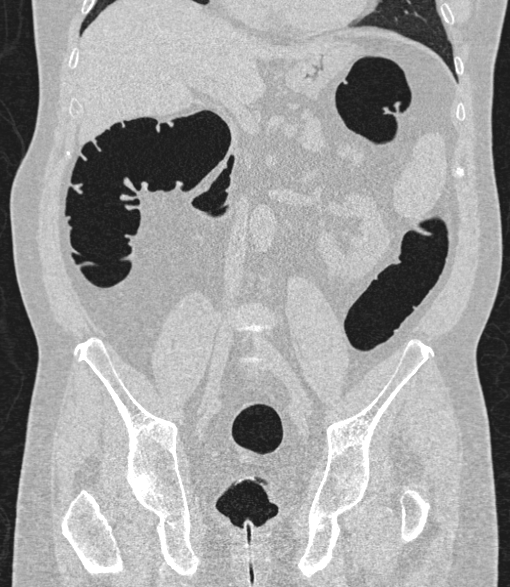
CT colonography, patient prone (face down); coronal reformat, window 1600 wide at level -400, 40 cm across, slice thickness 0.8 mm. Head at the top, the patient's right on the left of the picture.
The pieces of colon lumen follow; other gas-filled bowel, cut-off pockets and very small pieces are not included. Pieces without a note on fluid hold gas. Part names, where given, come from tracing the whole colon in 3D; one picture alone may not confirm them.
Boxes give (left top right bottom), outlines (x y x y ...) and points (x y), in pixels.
The open lumen of the colon shows in 5 places.
| Part | Side | Place | Width |
| --- | --- | --- | --- |
| ascending colon | on the patient's right | outline (202 111 218 116 229 130 224 156 185 191 179 179 165 191 151 191 142 180 137 190 124 176 122 183 135 195 118 198 137 199 138 204 123 206 139 212 136 232 123 235 130 252 119 259 130 267 113 285 94 284 81 268 98 265 76 263 72 254 81 254 72 246 66 214 69 188 83 194 83 183 71 179 79 157 88 160 84 145 91 142 101 152 96 137 117 123 124 128 124 121 151 118 159 133 161 124 172 128 173 120) | 4.5 cm |
| rectum | near the midline | outline (245 480 260 486 268 502 277 507 276 513 259 526 255 525 248 516 241 523 242 527 237 526 233 524 228 515 221 512 216 506 218 500 229 489) | 2.6 cm |
| rectum near the sigmoid colon | near the midline | (232 405 282 453) | 3.5 cm |
| descending colon running into the left colic (splenic) flexure | on the patient's left | (336 57 410 142) | 4.0 cm |
| descending colon | on the patient's left | outline (432 219 443 222 447 240 444 263 436 281 384 341 368 349 355 347 345 330 349 309 385 268 402 261 402 241 408 232 427 237 433 234 420 224) | 3.7 cm |